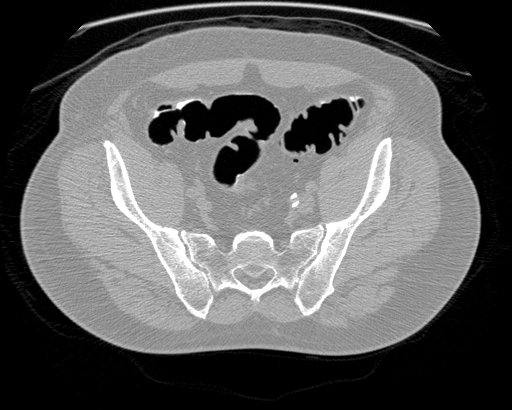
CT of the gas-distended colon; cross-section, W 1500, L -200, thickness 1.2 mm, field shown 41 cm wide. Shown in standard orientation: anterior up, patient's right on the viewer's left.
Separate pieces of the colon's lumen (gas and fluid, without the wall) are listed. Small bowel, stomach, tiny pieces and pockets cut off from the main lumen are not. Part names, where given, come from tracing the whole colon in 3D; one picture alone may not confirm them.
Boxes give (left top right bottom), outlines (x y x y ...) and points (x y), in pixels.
The fluid lies against the front wall of the bowel, so the patient is prone.
Level: about 7 cm below the iliac crests. Colon lumen: 3 pieces.
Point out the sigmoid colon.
On the patient's right, outline (240 91 263 98 277 110 278 122 265 139 256 139 251 133 258 131 252 117 238 119 219 136 212 136 206 129 204 137 195 140 185 136 187 123 181 117 174 126 175 131 171 127 169 129 170 141 161 144 150 137 150 124 162 113 171 112 174 103 183 99 200 99 200 103 209 110 215 100), 2.3 cm wide, 5% of it is fluid, contrast-tagged, about 590 HU, up to 10 mm deep, fluid at (234 91 252 95) and (173 99 194 110); sigmoid colon near the rectum, near the midline, outline (238 136 254 141 258 148 258 153 255 160 244 171 234 176 233 182 221 182 217 179 214 172 218 155 226 146 236 152 238 151 239 146 232 141), 2.1 cm wide, gas-filled, no fluid; on the patient's left, outline (339 99 347 102 351 119 346 125 340 122 337 124 337 128 341 131 338 133 337 144 334 134 330 131 327 134 330 147 324 152 317 152 313 142 306 143 304 150 291 150 286 147 285 134 292 129 295 119 301 115 305 120 308 118 310 107 321 108 322 105), 2.2 cm wide, filled with gas.